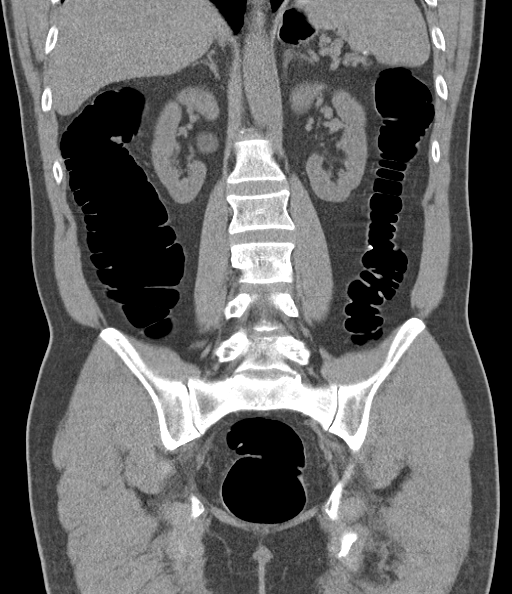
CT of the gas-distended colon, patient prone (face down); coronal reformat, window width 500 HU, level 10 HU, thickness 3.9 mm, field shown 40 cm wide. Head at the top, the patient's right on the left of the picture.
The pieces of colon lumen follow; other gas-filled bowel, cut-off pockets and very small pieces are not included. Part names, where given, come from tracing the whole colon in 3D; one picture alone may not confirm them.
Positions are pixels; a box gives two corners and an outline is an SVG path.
The open lumen of the colon shows in 9 places.
Stretch from the hepatic flexure to the cecum, on the patient's right, at outline M125 90L141 98L136 128L126 140L122 133L108 140L121 144L153 188L166 215L154 227H169L174 235L163 249L178 245L183 259L176 283L137 288L176 292L169 307L146 304L167 313L140 327L124 308L133 304L113 296L120 288L100 276L114 265L99 267L92 258L104 251H92L89 234L97 230L88 228L86 217L99 213L84 211L89 199L76 200L82 187L70 184L74 170L65 162L72 157H64L61 144L100 95L114 92L127 102Z: 4.7 cm wide, no fluid. Cecum, on the patient's right, at x1=147 y1=321 x2=167 y2=335: 0.8 cm wide, filled with gas. Rectum near the sigmoid colon, near the midline, at x1=223 y1=419 x2=303 y2=521: 4.7 cm wide, gas only. Descending colon, on the patient's left, at outline M364 271L371 274L379 282L388 280L396 286L391 284L388 286L393 290L389 297H386L381 289H377L375 292L381 301L378 303L367 302L365 304L366 307L376 310L372 315L379 317L381 323L368 331L361 329L352 331L346 327V322L353 318L346 309L354 302L349 292L350 287L355 282H359L368 289L373 287L370 282L361 276Z: 1.6 cm wide, gas only. Descending colon, on the patient's left, at outline M375 195L395 197L400 201L398 211L386 212L394 215L396 219L383 222L394 228L389 231L391 237L386 238L392 245L391 250L403 254L406 260L403 271L397 268L392 269L401 274L399 281L376 271L378 268L374 265L366 266L363 260L367 252L374 249L370 243V232L371 224L377 221L371 215L375 211L371 206V200Z: 1.8 cm wide, no fluid. Descending colon, on the patient's left, at x1=375 y1=179 x2=400 y2=194: 0.9 cm wide, gas-filled, no fluid. Descending colon running into the left colic (splenic) flexure, on the patient's left, at x1=376 y1=78 x2=433 y2=161: 3.0 cm wide, gas only. Descending colon, on the patient's left, at x1=378 y1=169 x2=402 y2=179: 0.6 cm wide, gas-filled, no fluid. Descending colon, on the patient's left, at x1=381 y1=161 x2=404 y2=169: 0.5 cm wide, gas only.